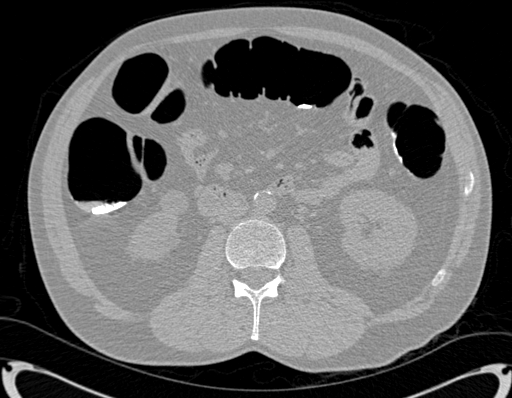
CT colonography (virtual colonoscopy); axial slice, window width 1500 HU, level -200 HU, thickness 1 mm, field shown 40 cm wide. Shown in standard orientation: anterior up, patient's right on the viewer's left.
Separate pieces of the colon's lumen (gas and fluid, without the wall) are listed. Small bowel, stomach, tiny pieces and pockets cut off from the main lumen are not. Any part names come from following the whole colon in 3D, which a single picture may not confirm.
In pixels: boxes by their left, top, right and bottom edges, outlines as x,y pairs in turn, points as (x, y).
Patient supine (face up): fluid settles along the back wall.
Level: about 6 cm above the iliac crests. 7 separate pieces of colon lumen.
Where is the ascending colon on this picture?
On the patient's right, (l=68, t=118, r=140, b=214), 5.1 cm wide, 10% of it is fluid, contrast-tagged, about 730 HU, up to 12 mm deep, fluid at (l=75, t=199, r=126, b=214); on the patient's right, (l=133, t=136, r=141, b=160), 0.6 cm wide, gas only; ascending colon near the cecum, on the patient's right, (l=144, t=139, r=165, b=179), 1.7 cm wide, filled with gas.
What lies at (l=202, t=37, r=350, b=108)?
Transverse colon, 4.1 cm wide, under 5% fluid, contrast-tagged, about 1600 HU, up to 5 mm deep, fluid at (l=298, t=103, r=312, b=108).
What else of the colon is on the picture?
Transverse colon, on the patient's right, (l=113, t=53, r=167, b=112), 3.4 cm wide, filled with gas.
Transverse colon, on the patient's right, outline (175,90,179,90,182,93,184,99,184,106,179,115,175,119,166,122,159,122,153,119,151,116,156,108,170,93), 1.7 cm wide, gas only.
Descending colon, on the patient's left, (l=388, t=103, r=444, b=177), 3.7 cm wide, gas-filled; some tagged residue lies along the wall.